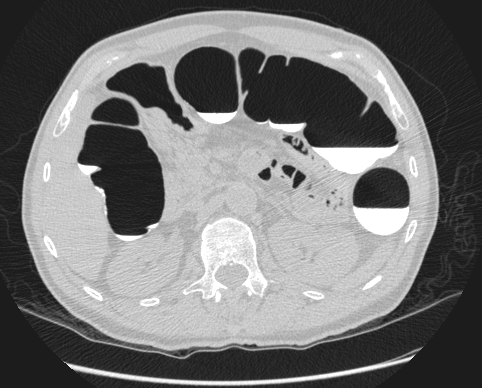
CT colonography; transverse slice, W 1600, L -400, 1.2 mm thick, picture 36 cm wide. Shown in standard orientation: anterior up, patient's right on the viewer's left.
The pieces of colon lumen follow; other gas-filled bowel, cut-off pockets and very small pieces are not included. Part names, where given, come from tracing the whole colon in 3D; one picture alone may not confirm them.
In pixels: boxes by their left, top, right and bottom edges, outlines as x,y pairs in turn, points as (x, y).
The fluid lies against the back wall of the bowel, so the patient is supine (face up).
Level: about 9 cm above the top of the iliac crests. Colon lumen: 5 pieces.
1. Right colic (hepatic) flexure running into the ascending colon, on the patient's right: (l=78, t=125, r=163, b=240); 4.7 cm wide; about 5% fluid, contrast-tagged, about 1220 HU, up to 8 mm deep, fluid at (l=79, t=163, r=96, b=173) and (l=115, t=233, r=140, b=240).
2. Right colic (hepatic) flexure, on the patient's right: (l=92, t=98, r=137, b=124); 1.8 cm wide; filled with gas.
3. Transverse colon, near the midline: (l=175, t=47, r=237, b=123); 4.4 cm wide; 10% of it is fluid, contrast-tagged, about 1270 HU, up to 10 mm deep, fluid at (l=199, t=110, r=235, b=123).
4. Transverse colon, on the patient's left: outline (246,49,264,56,258,74,269,57,283,56,285,66,291,58,302,58,346,76,366,97,359,116,377,103,395,129,395,149,362,171,350,173,334,168,314,150,304,135,305,121,299,129,289,131,249,116,244,109,249,91,242,89,239,63,240,54); 4.7 cm wide; 15% of it is fluid, tagged bright, near 1120 HU, up to 22 mm deep, fluid at (l=261, t=118, r=303, b=131) and (l=313, t=144, r=396, b=173).
5. Descending colon, on the patient's left: (l=353, t=168, r=408, b=234); 4.0 cm wide; 40% of it is fluid, contrast-tagged, about 1130 HU, up to 22 mm deep, fluid at (l=354, t=205, r=407, b=234).
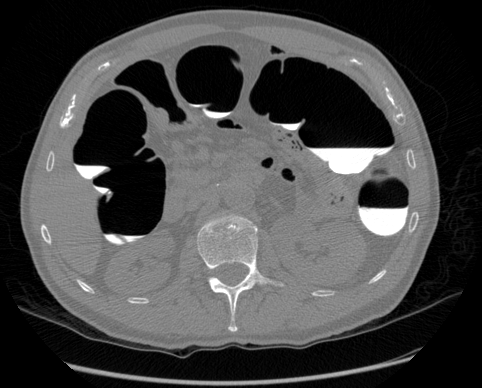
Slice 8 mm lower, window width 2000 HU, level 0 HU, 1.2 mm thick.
4 separate pieces of colon lumen.
1. Right colic (hepatic) flexure running into the ascending colon, on the patient's right: outline (116,90,128,92,141,104,146,121,140,136,144,143,132,155,150,149,154,154,144,161,158,158,162,162,165,186,161,215,153,228,145,236,121,244,104,236,98,214,100,199,105,196,107,203,114,192,95,184,93,177,82,176,74,161,74,147,83,133,89,109,97,99); 4.3 cm wide; 5% of it is fluid, tagged (1200 HU), up to 12 mm deep, fluid at (l=75, t=163, r=106, b=178) and (l=104, t=231, r=143, b=244).
2. Transverse colon, near the midline: (l=176, t=46, r=242, b=117); 4.2 cm wide; 5% of it is fluid, contrast-tagged, about 1160 HU, up to 8 mm deep, fluid at (l=197, t=103, r=207, b=107) and (l=204, t=107, r=230, b=117).
3. Transverse colon, on the patient's left: outline (288,58,322,64,353,81,387,121,393,137,391,148,375,155,359,172,337,173,301,139,299,130,306,121,304,117,295,129,288,129,273,124,268,111,257,112,250,94,262,69,278,60,282,74); 5.6 cm wide; fluid fills about 15%, contrast-tagged, about 1140 HU, up to 23 mm deep, fluid at (l=277, t=122, r=299, b=129) and (l=307, t=144, r=391, b=174).
4. Descending colon, on the patient's left: (l=359, t=180, r=407, b=235); 3.5 cm wide; 50% of it is fluid, contrast-tagged, about 1120 HU, up to 23 mm deep, fluid at (l=359, t=205, r=407, b=235).
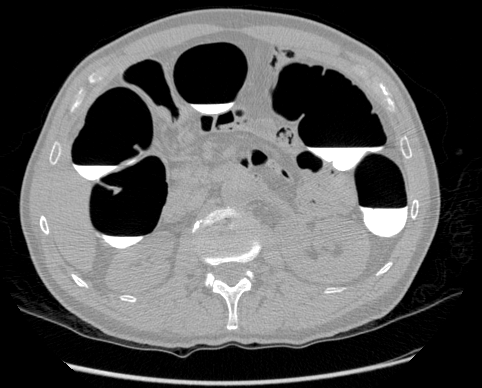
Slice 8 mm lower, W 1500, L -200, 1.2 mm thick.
4 separate pieces of colon lumen.
1. Right colic (hepatic) flexure running into the ascending colon, on the patient's right: outline (118,87,134,92,145,104,152,135,146,148,133,144,137,153,117,163,104,176,154,156,164,167,167,186,152,230,122,248,106,243,98,235,91,219,90,200,97,184,111,190,113,196,123,188,102,181,101,175,94,179,84,177,75,168,72,157,73,144,89,109,97,98); 4.4 cm wide; fluid fills about 10%, tagged bright, near 1200 HU, up to 13 mm deep, fluid at (l=74, t=163, r=115, b=179) and (l=98, t=231, r=145, b=248).
2. Transverse colon, near the midline: (l=174, t=43, r=246, b=113); 4.8 cm wide; about 10% fluid, contrast-tagged, about 1270 HU, up to 10 mm deep, fluid at (l=190, t=101, r=232, b=113).
3. Transverse colon, on the patient's left: outline (293,63,320,66,322,76,326,70,333,70,356,86,381,125,385,136,381,148,365,151,345,170,335,168,309,150,298,130,305,113,291,120,273,107,279,74); 5.2 cm wide; 15% of it is fluid, contrast-tagged, about 1130 HU, up to 19 mm deep, fluid at (l=308, t=145, r=381, b=170).
4. Descending colon, on the patient's left: (l=355, t=154, r=406, b=236); 3.5 cm wide; about 35% fluid, tagged (1120 HU), up to 23 mm deep, fluid at (l=361, t=206, r=406, b=236).